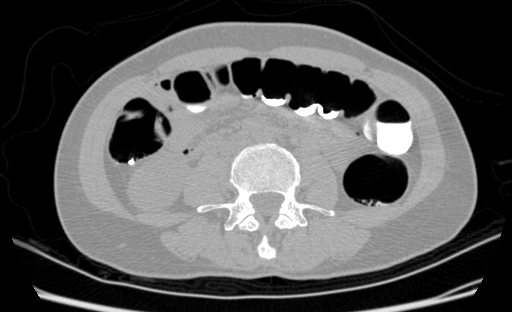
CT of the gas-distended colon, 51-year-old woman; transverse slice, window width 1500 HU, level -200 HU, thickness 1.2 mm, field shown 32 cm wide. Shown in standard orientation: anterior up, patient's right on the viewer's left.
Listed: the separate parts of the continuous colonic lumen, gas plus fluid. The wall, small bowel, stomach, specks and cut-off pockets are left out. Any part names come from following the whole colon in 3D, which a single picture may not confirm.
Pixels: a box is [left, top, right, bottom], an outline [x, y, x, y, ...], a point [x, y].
The fluid lies against the back wall of the bowel, so the patient is supine (face up).
Level: about 3 cm above the top of the iliac crests. 6 separate pieces of colon lumen.
1. Ascending colon, on the patient's right: outline [138, 98, 146, 101, 156, 110, 153, 140, 161, 144, 151, 153, 143, 152, 141, 157, 129, 155, 128, 159, 135, 161, 129, 164, 112, 156, 110, 142, 120, 117, 123, 116, 120, 121, 125, 122, 139, 119, 144, 115, 142, 109, 124, 108, 130, 101]; 2.2 cm wide; almost all gas.
2. Transverse colon, on the patient's right: [174, 72, 209, 112]; 1.8 cm wide; 20% of it is fluid, tagged (500 HU), up to 9 mm deep, fluid at [184, 99, 208, 112].
3. Transverse colon, on the patient's right: [217, 67, 228, 83]; 0.6 cm wide; filled with gas.
4. Transverse colon, near the midline: outline [249, 58, 259, 60, 261, 71, 269, 59, 276, 59, 296, 67, 318, 68, 323, 74, 336, 72, 347, 76, 351, 85, 356, 80, 366, 84, 374, 99, 354, 115, 346, 116, 341, 108, 336, 116, 325, 118, 317, 111, 307, 116, 298, 114, 289, 105, 292, 98, 289, 92, 278, 105, 265, 103, 260, 87, 254, 95, 243, 97, 234, 81, 232, 64]; 2.6 cm wide; fluid fills about 10%, contrast-tagged, about 2080 HU, fluid at [262, 95, 284, 105] and [295, 101, 340, 118].
5. Descending colon, on the patient's left: [344, 155, 406, 201]; 2.7 cm wide; no fluid.
6. Transverse colon, on the patient's left: [377, 101, 409, 154]; 2.1 cm wide; fluid fills about 65%, tagged bright, near 1720 HU, up to 22 mm deep, fluid at [377, 119, 409, 154].